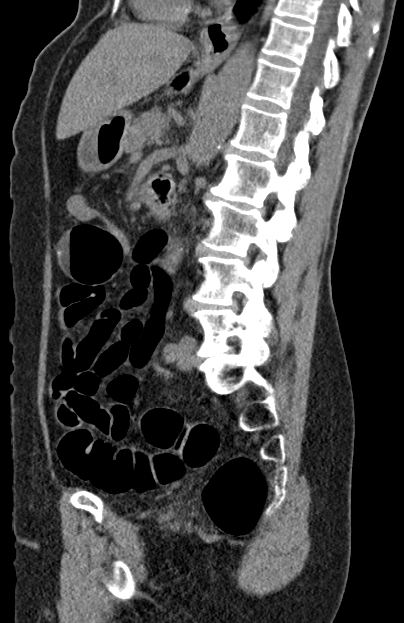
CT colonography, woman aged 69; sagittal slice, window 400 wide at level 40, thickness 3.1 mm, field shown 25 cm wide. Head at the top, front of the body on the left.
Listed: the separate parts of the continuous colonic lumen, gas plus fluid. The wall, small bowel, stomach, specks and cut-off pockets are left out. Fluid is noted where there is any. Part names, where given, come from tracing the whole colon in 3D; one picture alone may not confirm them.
Boxes give (left top right bottom), outlines (x y x y ...) and points (x y), in pixels.
Patient prone: fluid settles along the anterior wall.
The plane lies 1 cm left of the midline. The open lumen of the colon shows in 7 places.
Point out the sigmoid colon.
Outline (76 431 86 432 90 438 82 450 84 457 90 456 97 441 110 446 110 461 113 463 119 460 120 453 128 452 131 485 111 492 94 484 90 476 83 477 66 466 59 454 59 446 67 435), 1.8 cm wide; (136 455 152 490), 0.9 cm wide; (143 409 180 447), 2.0 cm wide; (157 455 183 481), 1.3 cm wide; (185 426 216 465), 1.6 cm wide.
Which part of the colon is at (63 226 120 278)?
Transverse colon, 3.0 cm wide, 10% of it is fluid, not tagged, about 0 HU, up to 6 mm deep, fluid at (63 232 71 268).
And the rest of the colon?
Rectosigmoid region, (204 461 264 534), 3.4 cm wide.